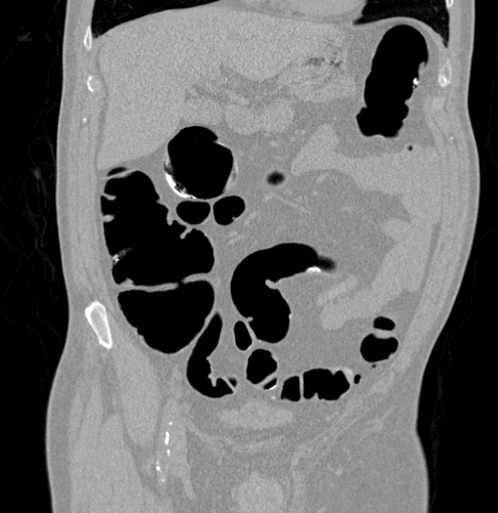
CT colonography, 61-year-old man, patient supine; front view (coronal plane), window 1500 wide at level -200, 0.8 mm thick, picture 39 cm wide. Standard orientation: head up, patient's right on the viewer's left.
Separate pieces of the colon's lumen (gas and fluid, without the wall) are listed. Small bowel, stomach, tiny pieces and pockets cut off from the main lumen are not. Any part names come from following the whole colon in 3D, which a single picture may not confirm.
Pixels: a box is [left, top, right, bottom], an outline [x, y, x, y, ...], a point [x, y].
The open lumen of the colon shows in 9 places.
Stretch from the ascending colon to the cecum, on the patient's right, at outline [136, 171, 149, 178, 158, 197, 155, 202, 167, 210, 166, 223, 170, 226, 174, 220, 185, 227, 179, 238, 183, 240, 192, 229, 199, 230, 212, 250, 209, 270, 190, 273, 180, 280, 185, 285, 208, 283, 213, 295, 211, 307, 199, 331, 171, 352, 148, 344, 128, 321, 118, 297, 132, 290, 175, 290, 179, 284, 176, 281, 136, 285, 128, 276, 117, 283, 113, 267, 131, 248, 111, 254, 105, 236, 104, 223, 115, 215, 103, 213, 101, 197, 108, 201, 117, 197, 105, 192, 106, 184]: 4.6 cm wide, gas only. Transverse colon near the hepatic flexure, on the patient's right, at [168, 126, 232, 198]: 4.2 cm wide, gas, with bright residue at its wall. Sigmoid colon, near the midline, at outline [281, 244, 307, 246, 317, 259, 328, 261, 330, 265, 313, 264, 275, 281, 264, 280, 268, 288, 278, 291, 289, 310, 284, 336, 271, 342, 257, 337, 250, 325, 252, 315, 245, 316, 239, 311, 232, 297, 231, 283, 237, 266, 246, 257]: 2.8 cm wide, gas, with bright residue at its wall. Sigmoid colon, near the midline, at [247, 349, 275, 383]: 1.9 cm wide, filled with gas. Sigmoid colon, near the midline, at [281, 377, 299, 400]: 1.2 cm wide, gas-filled, no fluid. Sigmoid colon, on the patient's left, at [304, 369, 348, 399]: 1.9 cm wide, no fluid. Splenic flexure running into the transverse colon, on the patient's left, at outline [397, 26, 411, 27, 422, 36, 426, 60, 418, 63, 411, 93, 403, 101, 407, 112, 396, 132, 368, 135, 363, 133, 357, 119, 362, 109, 367, 108, 366, 81, 384, 35]: 3.5 cm wide, gas-filled, no fluid. Sigmoid colon, on the patient's left, at [361, 335, 397, 360]: 1.8 cm wide, filled with gas. Sigmoid-descending junction, on the patient's left, at [374, 317, 393, 329]: 0.9 cm wide, filled with gas.